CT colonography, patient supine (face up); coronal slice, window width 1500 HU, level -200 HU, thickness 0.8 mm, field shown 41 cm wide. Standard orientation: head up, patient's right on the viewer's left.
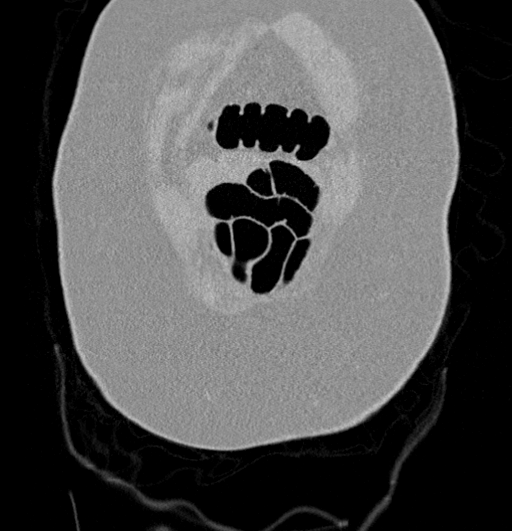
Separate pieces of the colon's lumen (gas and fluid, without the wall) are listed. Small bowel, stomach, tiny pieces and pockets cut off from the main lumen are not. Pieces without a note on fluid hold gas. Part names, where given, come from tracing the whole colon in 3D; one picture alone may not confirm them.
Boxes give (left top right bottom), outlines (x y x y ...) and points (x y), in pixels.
Colon lumen: 3 pieces.
Loop of colon, across the midline, at (216 103 328 159): 2.7 cm wide. Loop of colon, on the patient's right, at (216 223 230 255): 1.1 cm wide. Loop of colon, near the midline, at outline (240 219 249 220 261 226 267 233 267 243 262 253 241 263 240 265 244 273 244 279 242 280 233 273 233 266 237 262 233 224 236 220): 2.6 cm wide.